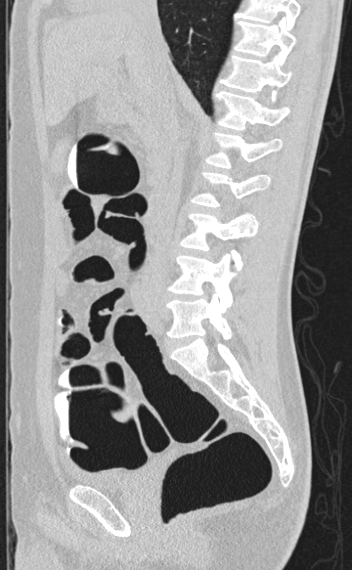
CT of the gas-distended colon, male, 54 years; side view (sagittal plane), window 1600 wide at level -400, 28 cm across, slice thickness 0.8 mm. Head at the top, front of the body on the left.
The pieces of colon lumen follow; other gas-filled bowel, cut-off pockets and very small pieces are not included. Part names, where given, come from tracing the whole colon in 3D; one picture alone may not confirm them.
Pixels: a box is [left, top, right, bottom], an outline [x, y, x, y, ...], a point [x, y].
Position: prone (face down), as the fluid layers on the anterior side.
The plane lies 2 cm right of the midline. The open lumen of the colon shows in 6 places.
1. Loop of colon: outline [80, 365, 95, 368, 100, 382, 72, 385, 70, 391, 103, 389, 100, 391, 120, 398, 121, 406, 109, 412, 118, 423, 134, 422, 146, 455, 140, 466, 90, 471, 66, 454, 55, 397, 60, 377, 67, 369]; 4.5 cm wide; 15% of it is fluid, contrast-tagged, about 680 HU, up to 16 mm deep, fluid at [55, 369, 74, 454].
2. Loop of colon: [68, 135, 138, 194]; 3.3 cm wide; 10% of it is fluid, contrast-tagged, about 730 HU, up to 9 mm deep, fluid at [68, 145, 78, 186].
3. Loop of colon: outline [125, 315, 136, 315, 143, 322, 144, 335, 154, 340, 167, 373, 203, 396, 217, 411, 215, 420, 195, 440, 183, 442, 172, 436, 146, 397, 134, 370, 116, 347, 115, 324]; 3.7 cm wide; no fluid.
4. Loop of colon: outline [140, 405, 144, 406, 152, 414, 168, 437, 167, 445, 159, 451, 151, 450, 145, 440, 138, 413]; 1.6 cm wide; gas only.
5. Loop of colon: outline [233, 433, 249, 436, 262, 449, 271, 470, 267, 484, 252, 495, 179, 512, 165, 522, 162, 492, 170, 466, 183, 455, 201, 451]; 4.9 cm wide; gas-filled, no fluid.
6. Loop of colon: [204, 420, 225, 440]; 0.7 cm wide; gas-filled, no fluid.